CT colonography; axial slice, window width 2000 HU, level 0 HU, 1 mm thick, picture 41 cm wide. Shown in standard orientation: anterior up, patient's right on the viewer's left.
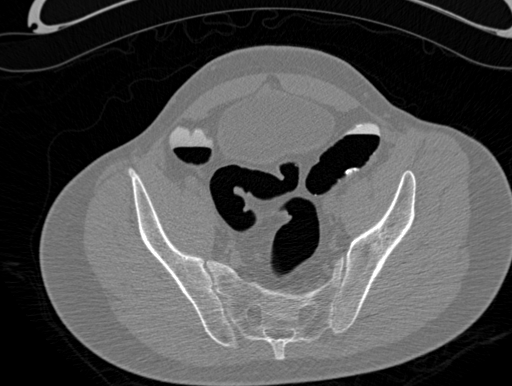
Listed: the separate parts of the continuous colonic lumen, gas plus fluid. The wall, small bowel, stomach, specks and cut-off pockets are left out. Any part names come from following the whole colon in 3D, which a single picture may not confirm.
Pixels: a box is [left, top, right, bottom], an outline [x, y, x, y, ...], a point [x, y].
The fluid lies against the anterior wall of the bowel, so the patient is prone (face down).
Height: about 9 cm below the top of the iliac crests. 4 separate pieces of colon lumen.
1. Cecum, on the patient's right: [172, 127, 212, 163]; 2.5 cm wide; about 60% fluid, tagged bright, near 350 HU, up to 18 mm deep, fluid at [172, 127, 212, 149].
2. Sigmoid colon, near the midline: outline [290, 163, 297, 167, 297, 182, 293, 189, 261, 198, 249, 190, 245, 191, 242, 186, 232, 187, 232, 193, 243, 201, 242, 211, 252, 213, 254, 220, 251, 225, 235, 229, 219, 213, 210, 188, 211, 179, 218, 169, 234, 165, 263, 172, 282, 181, 285, 176, 280, 167]; 2.0 cm wide; gas only.
3. Rectosigmoid region: [272, 198, 318, 273]; 3.2 cm wide; no fluid.
4. Sigmoid colon, on the patient's left: outline [367, 122, 376, 124, 379, 131, 378, 143, 368, 158, 360, 166, 346, 168, 343, 175, 336, 178, 327, 190, 312, 193, 306, 186, 306, 179, 312, 167, 328, 149, 343, 139, 355, 124]; 2.6 cm wide; about 15% fluid, tagged (550 HU), up to 12 mm deep, fluid at [347, 122, 379, 136].